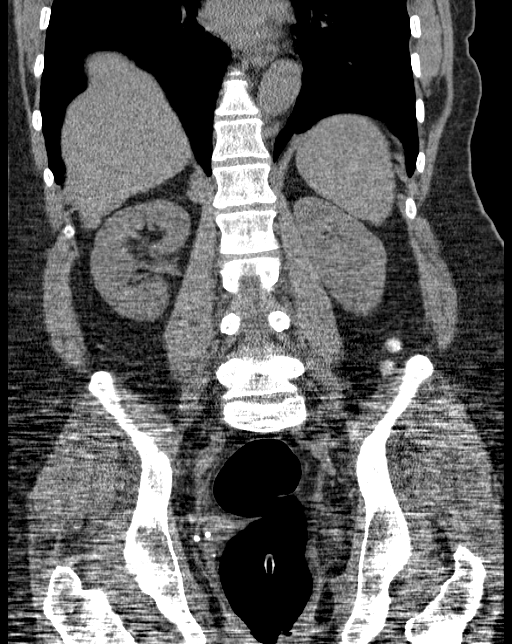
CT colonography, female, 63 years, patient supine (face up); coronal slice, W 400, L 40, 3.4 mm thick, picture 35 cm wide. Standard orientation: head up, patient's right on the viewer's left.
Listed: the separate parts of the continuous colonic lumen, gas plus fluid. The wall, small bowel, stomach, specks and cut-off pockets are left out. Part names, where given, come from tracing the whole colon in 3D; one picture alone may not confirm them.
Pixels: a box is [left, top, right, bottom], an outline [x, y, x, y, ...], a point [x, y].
Colon lumen: one piece.
1. Loop of colon, near the midline: outline [260, 440, 270, 444, 279, 441, 298, 461, 295, 486, 288, 492, 282, 488, 273, 499, 292, 500, 297, 509, 294, 513, 301, 515, 301, 554, 310, 577, 310, 591, 304, 596, 307, 599, 288, 602, 304, 603, 297, 615, 283, 622, 292, 624, 287, 630, 280, 627, 276, 637, 270, 639, 273, 642, 261, 642, 253, 634, 251, 626, 257, 625, 240, 615, 256, 614, 237, 613, 241, 610, 229, 600, 221, 574, 221, 562, 233, 539, 270, 515, 230, 511, 215, 494, 218, 475, 228, 461, 243, 447]; 5.6 cm wide; gas-filled; some tagged residue lies along the wall.